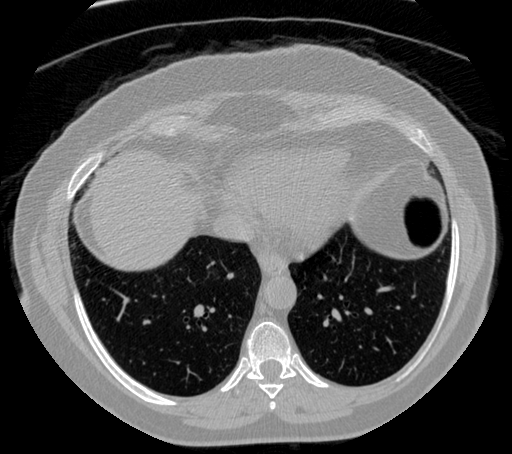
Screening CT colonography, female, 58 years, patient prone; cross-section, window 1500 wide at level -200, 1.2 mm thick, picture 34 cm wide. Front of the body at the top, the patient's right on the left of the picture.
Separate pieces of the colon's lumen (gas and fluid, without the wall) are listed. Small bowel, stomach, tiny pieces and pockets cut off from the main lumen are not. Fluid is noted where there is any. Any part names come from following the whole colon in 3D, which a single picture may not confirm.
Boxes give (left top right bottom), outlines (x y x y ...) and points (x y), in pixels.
Level: about 22 cm above the top of the iliac crests. The open lumen of the colon shows in one place.
| Part | Side | Place | Width |
| --- | --- | --- | --- |
| colonic loop | on the patient's left | (405 199 440 246) | 2.2 cm |